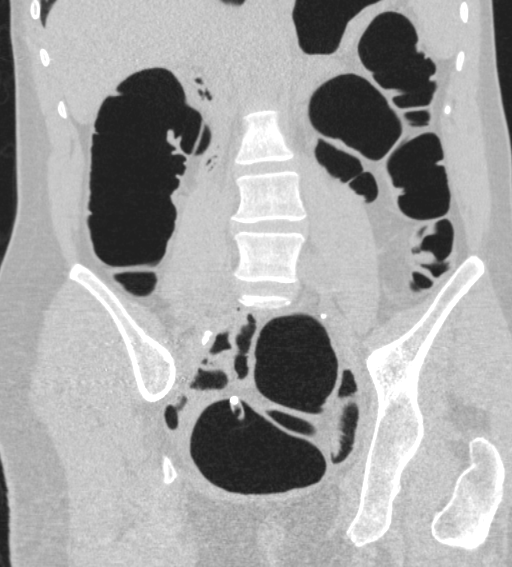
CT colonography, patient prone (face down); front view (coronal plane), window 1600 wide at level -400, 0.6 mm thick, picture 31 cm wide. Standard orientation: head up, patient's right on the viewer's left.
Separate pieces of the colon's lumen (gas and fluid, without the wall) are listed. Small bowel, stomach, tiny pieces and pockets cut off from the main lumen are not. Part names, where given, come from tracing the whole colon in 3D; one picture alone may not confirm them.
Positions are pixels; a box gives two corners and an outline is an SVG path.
13 separate pieces of colon lumen.
1. Right colic (hepatic) flexure running into the ascending colon, on the patient's right: x1=89 y1=69 x2=200 y2=264; 5.0 cm wide; gas only.
2. Cecum-ascending junction, on the patient's right: x1=116 y1=273 x2=155 y2=294; 1.3 cm wide; no fluid.
3. Rectum, across the midline: x1=191 y1=400 x2=324 y2=493; 4.4 cm wide; no fluid.
4. Right colic (hepatic) flexure, on the patient's right: x1=197 y1=129 x2=208 y2=152; 0.5 cm wide; filled with gas.
5. Rectosigmoid region: x1=255 y1=316 x2=336 y2=411; 4.7 cm wide; gas only.
6. Rectum: x1=270 y1=411 x2=310 y2=433; 0.7 cm wide; gas-filled, no fluid.
7. Sigmoid colon, on the patient's left: x1=310 y1=75 x2=400 y2=159; 3.7 cm wide; gas only.
8. Descending colon running into the splenic flexure, on the patient's left: outline M387 12L397 13L408 21L416 36L414 50L433 64L434 71L427 79L434 87L426 104L398 106L394 97L406 92L382 86L375 72L365 66L361 58L359 44L364 33L376 17Z; 3.2 cm wide; gas-filled, no fluid.
9. Sigmoid colon, on the patient's left: x1=388 y1=133 x2=448 y2=218; 2.6 cm wide; gas-filled, no fluid.
10. Descending colon, on the patient's left: x1=406 y1=111 x2=428 y2=124; 0.7 cm wide; gas-filled, no fluid.
11. Junction of the sigmoid and descending colon, on the patient's left: x1=414 y1=273 x2=430 y2=287; 0.7 cm wide; no fluid.
12. Descending colon, on the patient's left: outline M441 220L448 221L451 227L452 234L450 250L448 254L441 260H438L431 250H429L428 248L426 250L425 248L421 247L426 236L436 234L438 230L437 223Z; 1.3 cm wide; filled with gas.
13. Junction of the sigmoid and descending colon, on the patient's left: x1=426 y1=264 x2=445 y2=275; 0.6 cm wide; no fluid.